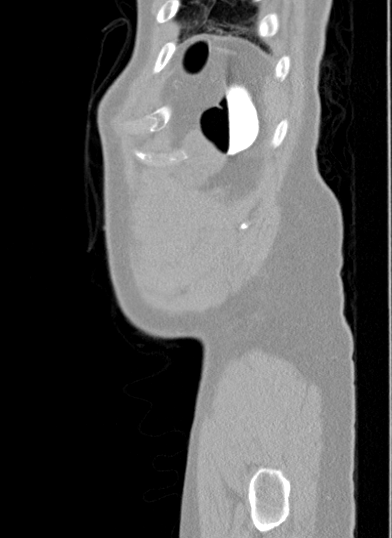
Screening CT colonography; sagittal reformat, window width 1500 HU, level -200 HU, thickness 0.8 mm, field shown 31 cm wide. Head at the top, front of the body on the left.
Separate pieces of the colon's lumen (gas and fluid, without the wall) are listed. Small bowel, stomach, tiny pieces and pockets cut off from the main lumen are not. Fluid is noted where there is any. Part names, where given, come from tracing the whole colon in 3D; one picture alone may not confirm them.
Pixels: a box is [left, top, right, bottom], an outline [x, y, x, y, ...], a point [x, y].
The fluid lies against the posterior wall of the bowel, so the patient is supine (face up).
The plane lies 14 cm left of the midline. Colon lumen: 2 pieces.
Colonic loop at [184, 42, 207, 72]: 1.6 cm wide. Colonic loop at [201, 94, 258, 153]: 3.5 cm wide, fluid fills about 60%, tagged (1030 HU), up to 27 mm deep, fluid at [225, 94, 258, 153].